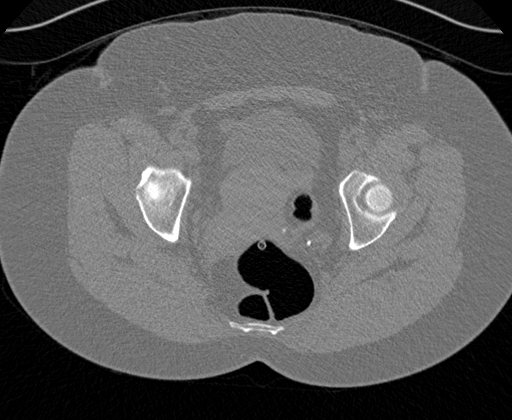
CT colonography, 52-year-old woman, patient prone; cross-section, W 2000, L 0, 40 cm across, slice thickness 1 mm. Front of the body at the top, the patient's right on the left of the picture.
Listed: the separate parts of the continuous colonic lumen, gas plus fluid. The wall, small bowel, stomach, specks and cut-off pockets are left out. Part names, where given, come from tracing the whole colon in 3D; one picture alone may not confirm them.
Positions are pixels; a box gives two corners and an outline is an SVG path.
Height: about 11 cm below the top of the iliac crests. Colon lumen: 3 pieces.
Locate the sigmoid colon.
Sigmoid colon near the rectum, near the midline, x1=239 y1=295 x2=268 y2=319, 1.6 cm wide, filled with gas; on the patient's left, x1=294 y1=196 x2=310 y2=219, 1.1 cm wide, filled with gas.
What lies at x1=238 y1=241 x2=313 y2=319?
Rectum near the sigmoid colon, 3.4 cm wide, no fluid.